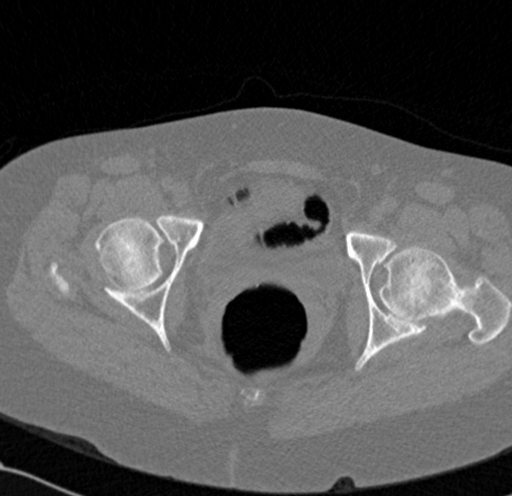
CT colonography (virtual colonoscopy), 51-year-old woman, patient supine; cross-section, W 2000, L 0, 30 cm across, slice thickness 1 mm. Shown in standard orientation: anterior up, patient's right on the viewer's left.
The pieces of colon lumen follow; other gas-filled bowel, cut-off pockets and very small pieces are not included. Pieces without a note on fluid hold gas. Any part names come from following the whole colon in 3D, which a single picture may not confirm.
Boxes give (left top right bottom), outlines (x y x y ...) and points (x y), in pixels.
The slice lies about 13 cm below the top of the iliac crests. The open lumen of the colon shows in one place.
1. Rectum, near the midline: (223 286 306 371); 4.5 cm wide.
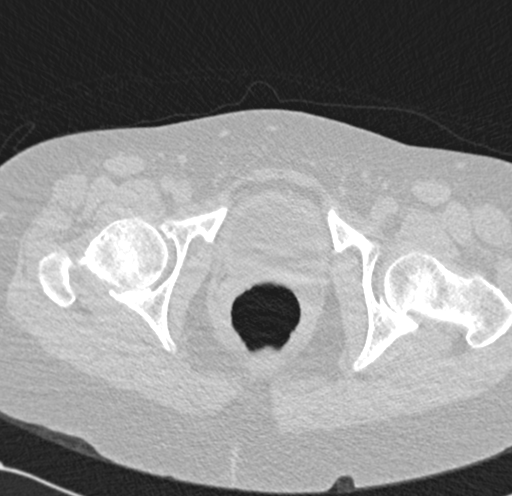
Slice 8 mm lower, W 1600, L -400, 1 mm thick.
One piece of colon lumen.
1. Rectum, near the midline: (232 285 299 349); 3.5 cm wide.
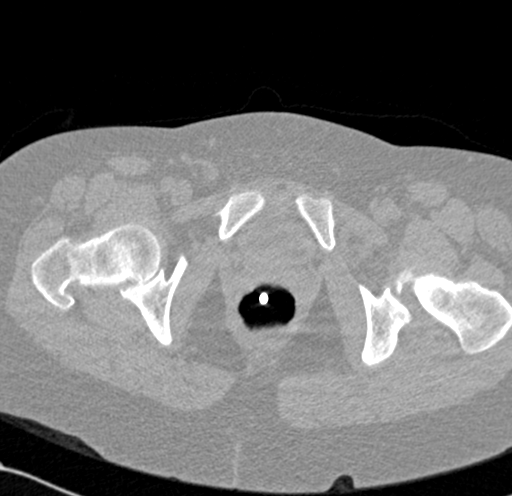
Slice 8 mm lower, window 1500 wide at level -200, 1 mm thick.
The open lumen of the colon shows in one place.
1. Rectum, near the midline: (239 287 294 326); 1.4 cm wide; gas, with bright residue at its wall.